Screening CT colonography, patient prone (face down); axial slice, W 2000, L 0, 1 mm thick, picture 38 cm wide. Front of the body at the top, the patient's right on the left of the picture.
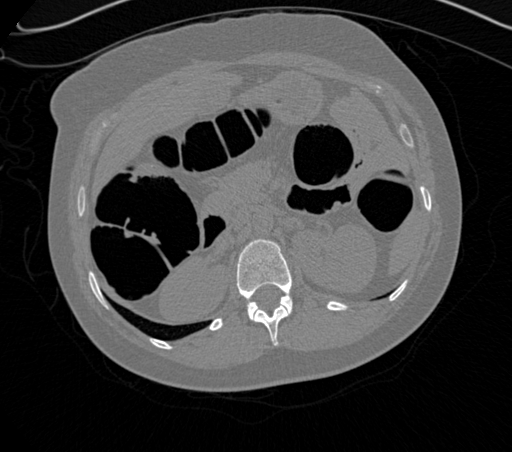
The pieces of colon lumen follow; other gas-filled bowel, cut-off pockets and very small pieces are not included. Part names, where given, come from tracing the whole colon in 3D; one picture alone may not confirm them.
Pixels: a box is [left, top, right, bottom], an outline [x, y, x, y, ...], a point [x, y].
Height: about 11 cm above the top of the iliac crests. Colon lumen: 8 pieces.
1. Right colic (hepatic) flexure, on the patient's right: [91, 226, 168, 299]; 4.2 cm wide; gas-filled, no fluid.
2. Transverse colon running into the right colic (hepatic) flexure, on the patient's right: outline [119, 174, 130, 174, 127, 180, 134, 184, 143, 177, 172, 179, 189, 199, 196, 216, 198, 244, 187, 249, 188, 255, 177, 264, 173, 266, 159, 247, 161, 242, 154, 231, 149, 235, 145, 228, 128, 229, 129, 216, 123, 225, 97, 216, 99, 195]; 4.0 cm wide; filled with gas.
3. Transverse colon, on the patient's right: [153, 136, 178, 166]; 1.7 cm wide; no fluid.
4. Transverse colon, on the patient's right: [182, 122, 226, 170]; 2.8 cm wide; gas only.
5. Transverse colon, near the midline: outline [231, 110, 240, 113, 253, 137, 252, 145, 235, 156, 231, 156, 225, 139, 216, 122, 217, 117]; 2.0 cm wide; gas only.
6. Transverse colon, near the midline: outline [245, 110, 249, 110, 258, 119, 258, 110, 264, 111, 268, 115, 267, 125, 265, 126, 261, 122, 260, 123, 260, 135, 258, 135, 256, 132]; 0.7 cm wide; gas only.
7. Transverse colon, on the patient's left: [294, 125, 352, 184]; 3.8 cm wide; gas-filled, no fluid.
8. Descending colon, on the patient's left: [358, 179, 411, 231]; 3.5 cm wide; filled with gas.
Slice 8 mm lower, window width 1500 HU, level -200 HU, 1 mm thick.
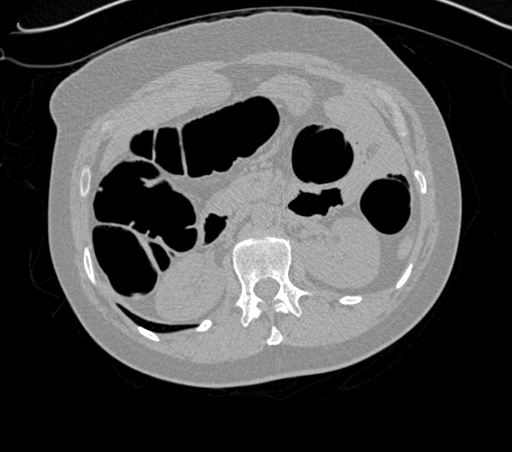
The open lumen of the colon shows in 8 places.
1. Ascending colon near the right colic (hepatic) flexure, on the patient's right: [93, 226, 156, 295]; 3.3 cm wide; gas only.
2. Transverse colon running into the right colic (hepatic) flexure, on the patient's right: outline [136, 161, 149, 163, 158, 172, 150, 178, 140, 176, 143, 186, 152, 188, 166, 182, 190, 203, 194, 222, 184, 227, 196, 231, 190, 248, 176, 250, 159, 234, 151, 237, 149, 229, 141, 232, 134, 228, 134, 220, 126, 224, 96, 217, 94, 201, 97, 192, 103, 190, 100, 183, 104, 177, 117, 165]; 3.4 cm wide; filled with gas.
3. Transverse colon, on the patient's right: [130, 131, 152, 158]; 1.5 cm wide; gas-filled, no fluid.
4. Right colic (hepatic) flexure, on the patient's right: outline [150, 243, 156, 244, 161, 247, 168, 257, 168, 265, 163, 270, 160, 268, 158, 264]; 0.9 cm wide; gas-filled, no fluid.
5. Transverse colon, on the patient's right: [155, 128, 183, 174]; 1.8 cm wide; gas only.
6. Transverse colon, on the patient's right: outline [258, 96, 267, 99, 278, 115, 271, 135, 251, 154, 237, 156, 225, 170, 189, 175, 182, 134, 185, 125]; 4.0 cm wide; no fluid.
7. Transverse colon, on the patient's left: [292, 125, 352, 183]; 3.8 cm wide; gas-filled, no fluid.
8. Descending colon, on the patient's left: [360, 175, 409, 233]; 3.4 cm wide; no fluid.
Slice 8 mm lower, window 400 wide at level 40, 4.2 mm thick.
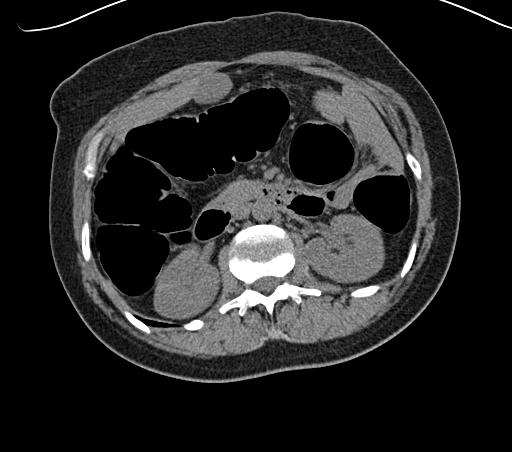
6 separate pieces of colon lumen.
1. Transverse colon near the right colic (hepatic) flexure, on the patient's right: outline [121, 150, 147, 162, 148, 170, 156, 170, 166, 178, 168, 187, 157, 185, 152, 203, 156, 205, 169, 196, 185, 201, 189, 207, 185, 227, 160, 230, 141, 222, 102, 219, 96, 202, 103, 201, 105, 196, 97, 195, 96, 189, 110, 173, 109, 163]; 3.8 cm wide; no fluid.
2. Ascending colon near the right colic (hepatic) flexure, on the patient's right: [101, 227, 166, 292]; 3.7 cm wide; no fluid.
3. Transverse colon, on the patient's right: outline [263, 89, 282, 94, 287, 115, 269, 147, 255, 148, 254, 155, 245, 160, 232, 153, 229, 171, 217, 171, 212, 165, 212, 173, 206, 171, 203, 179, 184, 177, 127, 143, 128, 134, 135, 129, 182, 118, 193, 119, 199, 125, 201, 115, 207, 117, 210, 110, 230, 106, 238, 98]; 4.0 cm wide; gas-filled, no fluid.
4. Transverse colon, on the patient's left: [290, 124, 352, 183]; 4.1 cm wide; filled with gas.
5. Descending colon, on the patient's left: outline [376, 178, 397, 188, 407, 198, 403, 208, 384, 219, 380, 225, 363, 214, 354, 201, 357, 188, 362, 183]; 3.0 cm wide; gas-filled, no fluid.
6. Descending colon, on the patient's left: [391, 216, 405, 229]; 0.5 cm wide; gas only.